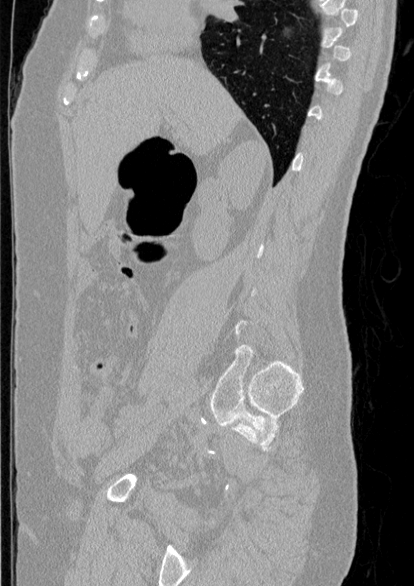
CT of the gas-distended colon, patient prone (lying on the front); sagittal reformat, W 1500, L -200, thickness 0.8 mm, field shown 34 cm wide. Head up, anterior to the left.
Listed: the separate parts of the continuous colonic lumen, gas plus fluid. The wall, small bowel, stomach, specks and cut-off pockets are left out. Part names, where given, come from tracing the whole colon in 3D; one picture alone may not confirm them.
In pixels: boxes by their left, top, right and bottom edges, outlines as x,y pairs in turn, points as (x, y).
The plane lies 5 cm right of the midline. Colon lumen: 2 pieces.
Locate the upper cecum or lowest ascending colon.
(l=135, t=243, r=164, b=260), 1.4 cm wide, filled with gas.
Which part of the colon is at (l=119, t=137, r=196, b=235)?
Hepatic flexure running into the ascending colon, 4.8 cm wide, gas only.